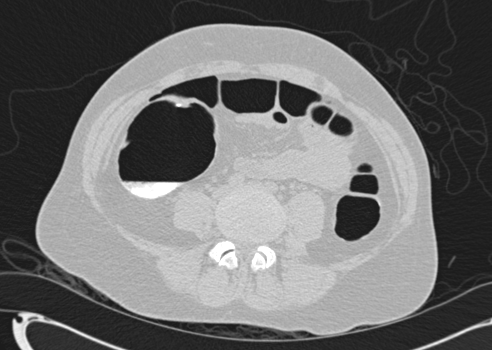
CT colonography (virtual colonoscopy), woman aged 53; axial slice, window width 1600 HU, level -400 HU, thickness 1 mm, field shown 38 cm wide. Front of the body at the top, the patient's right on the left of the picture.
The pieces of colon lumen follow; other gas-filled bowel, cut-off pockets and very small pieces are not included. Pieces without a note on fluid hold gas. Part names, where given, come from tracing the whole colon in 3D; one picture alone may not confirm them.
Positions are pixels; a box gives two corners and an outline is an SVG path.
The fluid lies against the back wall of the bowel, so the patient is supine (face up).
The slice lies at the iliac crests. The open lumen of the colon shows in 5 places.
Cecum near the ascending colon, on the patient's right, at x1=119 y1=101 x2=214 y2=198: 6.0 cm wide, about 10% fluid, contrast-tagged, about 550 HU, up to 15 mm deep, fluid at x1=122 y1=180 x2=183 y2=198. Sigmoid colon, on the patient's left, at x1=313 y1=107 x2=331 y2=123: 1.2 cm wide. Sigmoid colon near the descending colon, on the patient's left, at x1=329 y1=115 x2=350 y2=134: 1.3 cm wide. Descending colon near the sigmoid colon, on the patient's left, at x1=335 y1=196 x2=379 y2=239: 3.1 cm wide. Junction of the sigmoid and descending colon, on the patient's left, at x1=350 y1=175 x2=377 y2=193: 1.4 cm wide.